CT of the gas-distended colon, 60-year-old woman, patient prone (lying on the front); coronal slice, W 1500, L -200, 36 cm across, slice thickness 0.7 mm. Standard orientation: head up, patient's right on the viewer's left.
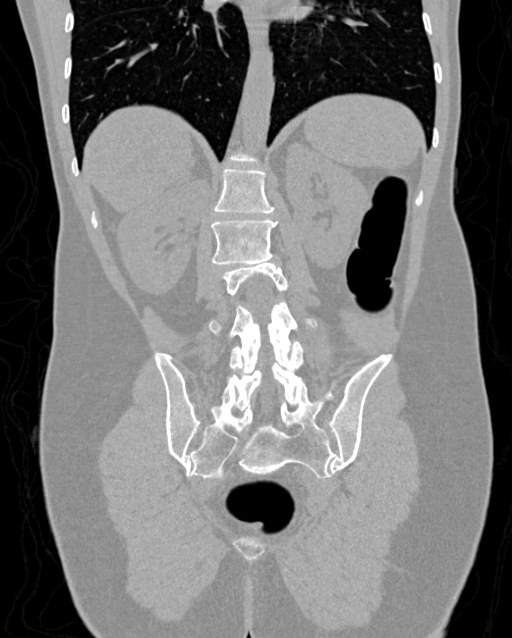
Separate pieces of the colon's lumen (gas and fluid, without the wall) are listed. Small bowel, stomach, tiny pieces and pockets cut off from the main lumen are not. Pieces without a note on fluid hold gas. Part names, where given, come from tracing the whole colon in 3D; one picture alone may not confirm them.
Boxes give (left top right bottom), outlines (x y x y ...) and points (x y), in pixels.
The open lumen of the colon shows in 2 places.
Rectum near the sigmoid colon, near the midline, at (227 482 293 531): 2.8 cm wide. Descending colon, on the patient's left, at outline (389 177 400 179 405 186 405 212 391 274 384 278 389 280 389 299 382 308 369 310 360 306 357 295 351 291 347 266 350 255 360 249 362 223 373 207 375 191): 2.8 cm wide.